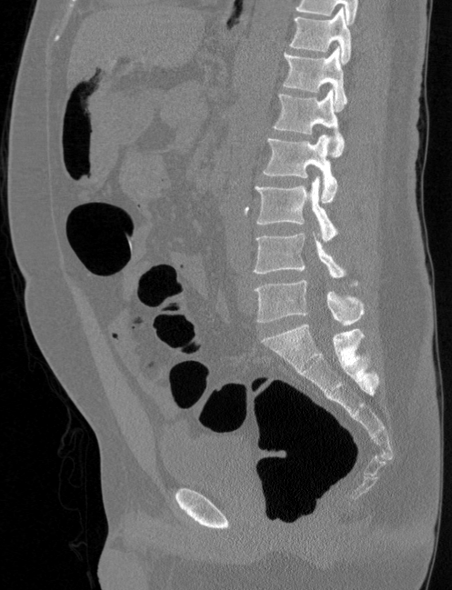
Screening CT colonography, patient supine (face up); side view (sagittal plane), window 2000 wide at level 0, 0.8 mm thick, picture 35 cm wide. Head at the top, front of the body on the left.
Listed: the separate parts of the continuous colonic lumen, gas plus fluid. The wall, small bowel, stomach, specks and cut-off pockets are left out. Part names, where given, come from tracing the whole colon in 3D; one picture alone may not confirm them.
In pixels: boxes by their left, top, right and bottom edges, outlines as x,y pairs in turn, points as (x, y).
The plane lies in the midline. The open lumen of the colon shows in 6 places.
1. Transverse colon: (l=67, t=203, r=132, b=274); 4.4 cm wide; gas only.
2. Sigmoid colon: (l=138, t=265, r=180, b=305); 2.4 cm wide; no fluid.
3. Sigmoid colon: (l=154, t=315, r=193, b=346); 2.2 cm wide; gas-filled, no fluid.
4. Sigmoid colon: (l=170, t=361, r=207, b=407); 2.6 cm wide; gas-filled, no fluid.
5. Rectosigmoid region: (l=200, t=384, r=245, b=431); 3.1 cm wide; gas-filled, no fluid.
6. Rectum: outline (274,381,289,385,331,415,347,431,356,448,348,472,314,498,311,512,301,513,292,521,279,516,270,518,267,514,268,497,257,469,264,458,287,456,285,449,268,450,259,445,255,399); 5.0 cm wide; no fluid.